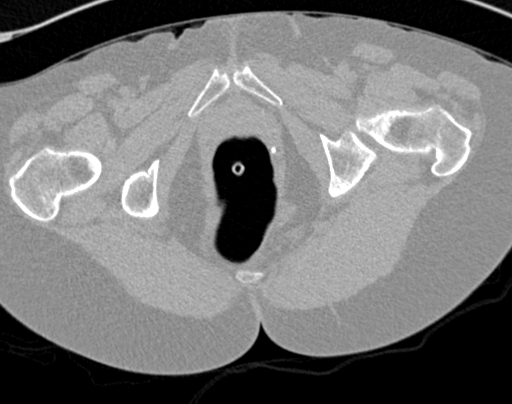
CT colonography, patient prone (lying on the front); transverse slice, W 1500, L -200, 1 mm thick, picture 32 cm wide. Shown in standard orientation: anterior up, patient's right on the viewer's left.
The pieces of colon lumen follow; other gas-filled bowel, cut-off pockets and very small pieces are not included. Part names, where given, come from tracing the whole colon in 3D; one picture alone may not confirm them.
Pixels: a box is [left, top, right, bottom], an outline [x, y, x, y, ...], a point [x, y].
The slice lies about 15 cm below the iliac crests. Colon lumen: one piece.
1. Rectum, near the midline: [213, 138, 275, 261]; 3.6 cm wide; no fluid.